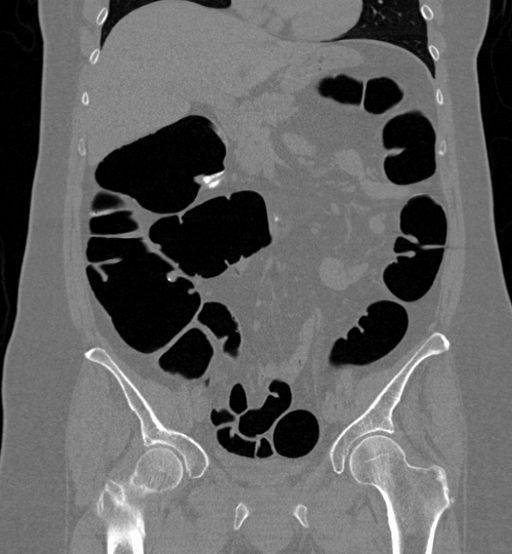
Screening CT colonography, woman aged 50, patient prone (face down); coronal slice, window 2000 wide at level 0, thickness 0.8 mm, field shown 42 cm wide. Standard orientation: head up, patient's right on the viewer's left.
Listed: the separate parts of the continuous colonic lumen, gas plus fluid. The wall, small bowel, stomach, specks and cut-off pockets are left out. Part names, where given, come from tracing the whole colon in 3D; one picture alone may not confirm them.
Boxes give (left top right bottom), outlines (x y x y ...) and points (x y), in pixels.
11 separate pieces of colon lumen.
Ascending colon near the cecum, on the patient's right, at outline (92 237 140 238 147 253 172 267 165 273 170 283 183 278 192 284 186 292 197 293 199 304 190 320 163 345 140 351 116 329 92 289 87 267 106 282 109 275 101 266 122 258 89 260 87 249): 5.9 cm wide, gas only. Ascending colon near the right colic (hepatic) flexure, on the patient's right, at (90 194 136 233): 2.4 cm wide, almost all gas. Transverse colon near the right colic (hepatic) flexure, on the patient's right, at outline (189 116 208 120 208 126 222 142 223 175 214 186 205 183 206 174 194 176 192 180 199 186 184 208 154 212 129 194 103 187 97 181 99 164 114 150): 5.8 cm wide, under 5% fluid, contrast-tagged, about 760 HU, fluid at (203 171 223 186). Transverse colon, on the patient's right, at outline (241 191 255 192 262 198 270 240 248 256 241 254 234 262 224 258 226 267 218 274 188 274 150 238 150 228 159 219 176 216 181 224 182 217 193 208 217 197 229 200 233 193): 5.0 cm wide, no fluid. Cecum, on the patient's right, at outline (191 329 199 330 205 336 212 350 204 371 198 376 188 377 178 371 165 370 160 364 160 358): 3.2 cm wide, gas only. Sigmoid colon, on the patient's left, at (274 410 318 456): 3.5 cm wide, gas-filled, no fluid. Splenic flexure running into the transverse colon, on the patient's left, at (319 76 362 102): 2.0 cm wide, no fluid. Junction of the sigmoid and descending colon, on the patient's left, at outline (380 301 392 301 404 309 407 323 401 338 385 354 363 364 337 364 331 361 335 342 340 338 346 340 350 330 355 327 363 334 365 330 359 324 360 318 369 314 369 306): 3.3 cm wide, no fluid. Splenic flexure, on the patient's left, at (364 78 401 112): 2.5 cm wide, gas-filled, no fluid. Descending colon near the splenic flexure, on the patient's left, at (383 113 434 183): 2.9 cm wide, no fluid. Descending colon, on the patient's left, at outline (417 197 427 197 441 208 445 218 445 239 443 244 419 246 422 250 443 249 441 259 426 292 415 299 405 300 389 289 384 272 390 264 398 262 397 257 416 255 414 250 396 252 394 248 400 237 416 245 419 243 414 235 401 229 402 210): 3.4 cm wide, no fluid.